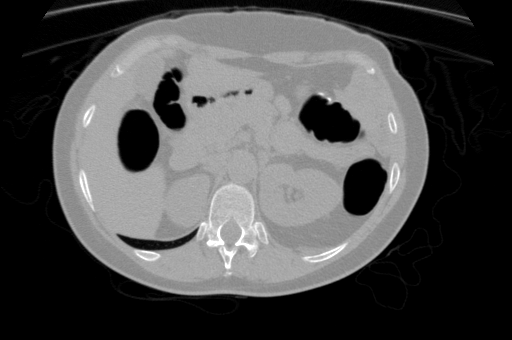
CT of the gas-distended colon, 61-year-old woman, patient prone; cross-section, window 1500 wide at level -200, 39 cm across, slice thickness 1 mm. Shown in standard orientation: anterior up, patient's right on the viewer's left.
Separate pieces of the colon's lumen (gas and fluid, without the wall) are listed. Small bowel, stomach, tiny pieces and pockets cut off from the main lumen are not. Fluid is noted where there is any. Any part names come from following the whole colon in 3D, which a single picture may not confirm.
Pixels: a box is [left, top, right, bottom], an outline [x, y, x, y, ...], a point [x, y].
The slice lies about 14 cm above the top of the iliac crests. 3 separate pieces of colon lumen.
1. Right colic (hepatic) flexure, on the patient's right: [119, 110, 158, 170]; 3.0 cm wide.
2. Transverse colon near the left colic (splenic) flexure, on the patient's left: [300, 96, 358, 141]; 2.6 cm wide.
3. Descending colon, on the patient's left: [344, 159, 386, 214]; 3.0 cm wide.